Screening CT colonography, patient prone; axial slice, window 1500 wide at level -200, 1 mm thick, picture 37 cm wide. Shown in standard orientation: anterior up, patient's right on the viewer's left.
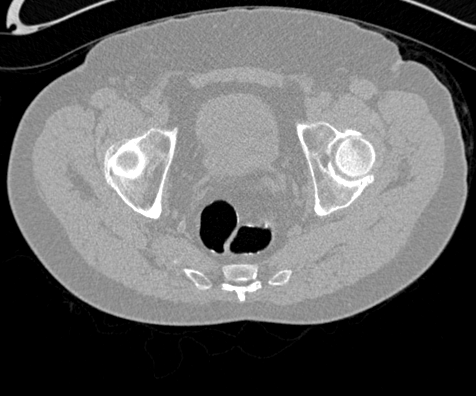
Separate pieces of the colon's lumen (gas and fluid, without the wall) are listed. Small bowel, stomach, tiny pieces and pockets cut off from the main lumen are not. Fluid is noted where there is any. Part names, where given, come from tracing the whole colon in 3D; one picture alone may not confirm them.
Positions are pixels; a box gives two corners and an outline is an SVG path.
The slice lies about 11 cm below the iliac crests. 2 separate pieces of colon lumen.
1. Loop of colon, near the midline: x1=200 y1=201 x2=236 y2=252; 2.7 cm wide.
2. Rectum, near the midline: x1=230 y1=227 x2=270 y2=252; 1.8 cm wide.